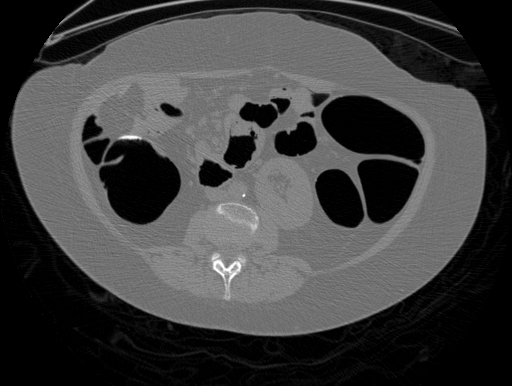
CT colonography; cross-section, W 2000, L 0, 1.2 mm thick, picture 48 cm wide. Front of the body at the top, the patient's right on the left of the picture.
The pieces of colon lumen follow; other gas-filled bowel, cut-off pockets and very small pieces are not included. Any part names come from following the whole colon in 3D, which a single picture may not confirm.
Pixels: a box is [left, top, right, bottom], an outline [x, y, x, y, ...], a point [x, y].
Patient prone (lying on the front): fluid settles along the front wall.
The slice lies about 6 cm above the top of the iliac crests. The open lumen of the colon shows in 4 places.
1. Colonic loop, on the patient's right: [100, 134, 179, 223]; 6.0 cm wide; a little fluid, tagged (620 HU), up to 7 mm deep, fluid at [119, 134, 141, 141].
2. Colonic loop, on the patient's left: [316, 170, 363, 226]; 3.5 cm wide; gas only.
3. Colonic loop, on the patient's left: [322, 96, 423, 163]; 5.1 cm wide; no fluid.
4. Colonic loop, on the patient's left: [358, 160, 417, 222]; 4.5 cm wide; gas only.